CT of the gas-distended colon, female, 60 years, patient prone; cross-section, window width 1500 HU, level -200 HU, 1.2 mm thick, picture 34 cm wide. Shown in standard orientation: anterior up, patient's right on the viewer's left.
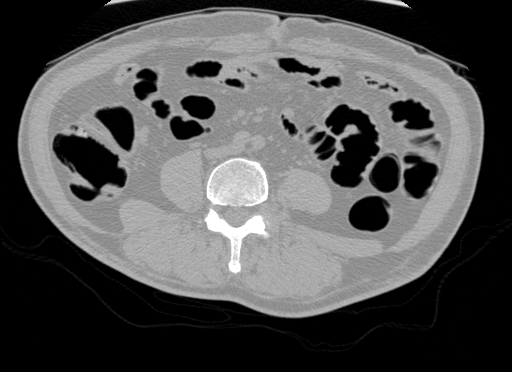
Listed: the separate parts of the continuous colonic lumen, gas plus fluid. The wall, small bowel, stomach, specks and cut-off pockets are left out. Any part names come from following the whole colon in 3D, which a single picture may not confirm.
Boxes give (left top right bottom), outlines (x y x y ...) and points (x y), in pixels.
Level: about 1 cm above the top of the iliac crests. Colon lumen: 3 pieces.
| Part | Side | Place | Width | Content |
| --- | --- | --- | --- | --- |
| cecum | on the patient's right | outline (58 135 90 138 117 156 116 167 121 169 125 176 123 185 108 181 91 199 83 199 76 195 71 188 72 185 94 192 97 191 96 187 72 162 65 157 63 162 58 157 54 150 54 140) | 2.4 cm | gas only |
| cecum | on the patient's right | outline (117 108 123 108 126 110 132 121 133 135 128 149 120 145 108 127 97 117 97 113 99 111) | 1.7 cm | gas only |
| descending colon | on the patient's left | (349 197 387 230) | 2.1 cm | gas only |
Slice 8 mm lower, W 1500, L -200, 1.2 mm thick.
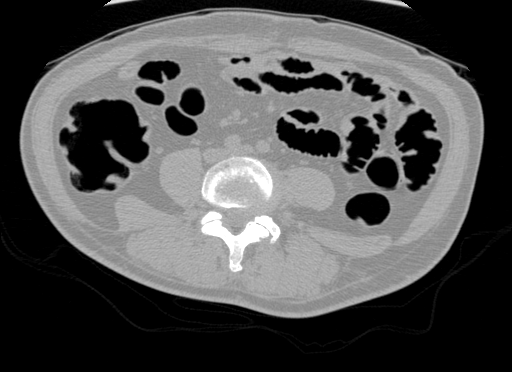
Colon lumen: 2 pieces.
| Part | Side | Place | Width | Content |
| --- | --- | --- | --- | --- |
| cecum | on the patient's right | outline (102 100 131 105 138 126 145 128 140 140 147 145 147 154 139 161 132 161 116 149 111 139 104 139 102 144 108 154 127 168 127 175 109 173 103 183 113 185 112 189 102 186 81 190 77 186 81 186 82 172 70 161 69 148 61 143 60 134 64 129 70 134 79 130 75 124 78 115 70 112 73 107) | 2.6 cm | gas only |
| descending colon near the sigmoid colon | on the patient's left | (346 193 388 224) | 1.9 cm | no fluid |
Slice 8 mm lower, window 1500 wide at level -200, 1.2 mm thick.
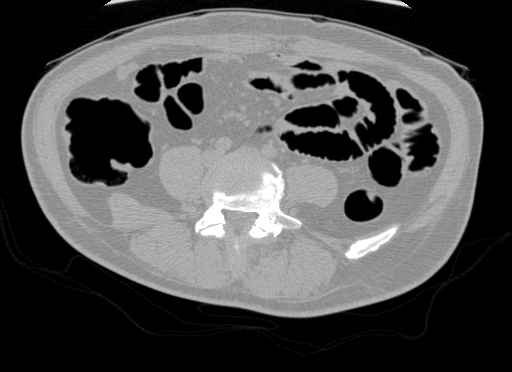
Colon lumen: 2 pieces.
| Part | Side | Place | Width | Content |
| --- | --- | --- | --- | --- |
| cecum | on the patient's right | (66 99 151 184) | 3.9 cm | gas only |
| sigmoid-descending junction | on the patient's left | (345 190 381 220) | 1.7 cm | filled with gas |